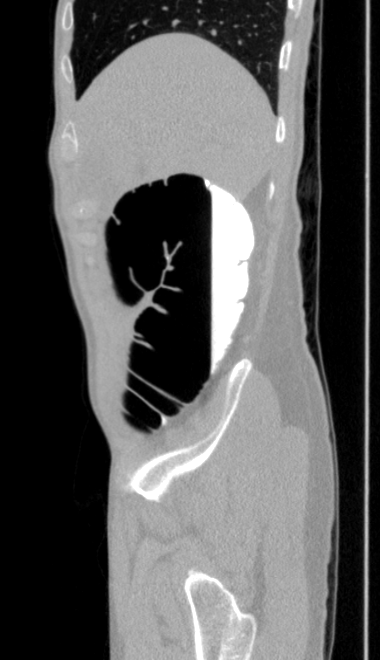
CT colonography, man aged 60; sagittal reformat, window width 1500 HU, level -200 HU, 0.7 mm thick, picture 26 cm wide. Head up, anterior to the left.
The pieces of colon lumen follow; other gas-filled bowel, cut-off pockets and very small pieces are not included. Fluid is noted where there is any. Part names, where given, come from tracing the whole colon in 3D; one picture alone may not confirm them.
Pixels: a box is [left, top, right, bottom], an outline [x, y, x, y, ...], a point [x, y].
Patient supine (lying on the back): fluid settles along the posterior wall.
The plane lies 10 cm right of the midline. The open lumen of the colon shows in 3 places.
Stretch from the hepatic flexure to the upper cecum or lowest ascending colon at [107, 174, 253, 402]: 5.0 cm wide, 25% of it is fluid, tagged bright, near 740 HU, up to 35 mm deep, fluid at [203, 180, 253, 373]. Cecum near the ascending colon at outline [128, 392, 132, 393, 151, 410, 159, 415, 160, 419, 157, 426, 152, 427, 146, 425, 145, 426, 147, 430, 145, 430, 144, 428, 138, 427, 131, 423, 126, 417, 126, 415, 131, 414, 126, 407, 125, 400, 126, 393]: 1.5 cm wide. Cecum near the ascending colon at outline [130, 374, 164, 398, 171, 401, 176, 407, 176, 411, 174, 413, 167, 414, 149, 402, 129, 385]: 0.9 cm wide.